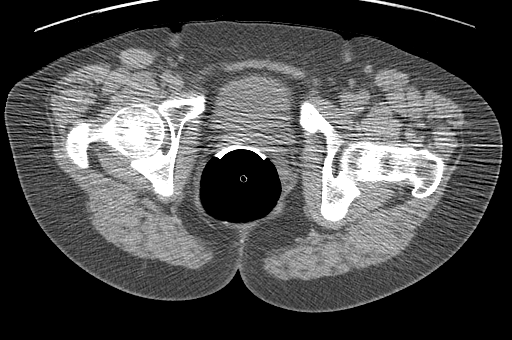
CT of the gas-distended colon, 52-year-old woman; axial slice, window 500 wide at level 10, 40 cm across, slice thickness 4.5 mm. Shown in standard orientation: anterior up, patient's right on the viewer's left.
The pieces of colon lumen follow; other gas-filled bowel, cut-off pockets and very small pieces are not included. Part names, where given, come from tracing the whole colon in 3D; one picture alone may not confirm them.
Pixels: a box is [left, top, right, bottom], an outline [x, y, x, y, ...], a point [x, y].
Position: prone, as the fluid layers on the front side.
The slice lies about 16 cm below the iliac crests. The open lumen of the colon shows in one place.
1. Rectum, near the midline: [202, 146, 280, 219]; 5.5 cm wide; fluid fills about 5%, contrast-tagged, about 980 HU, fluid at [215, 146, 259, 159].